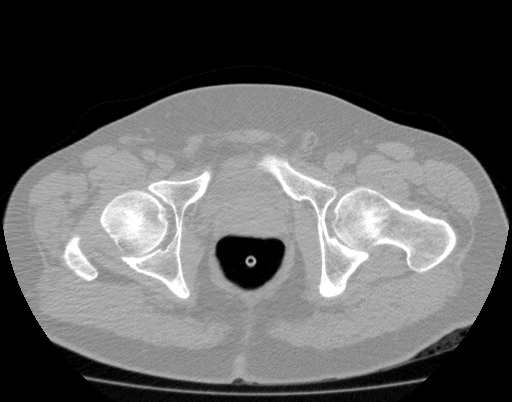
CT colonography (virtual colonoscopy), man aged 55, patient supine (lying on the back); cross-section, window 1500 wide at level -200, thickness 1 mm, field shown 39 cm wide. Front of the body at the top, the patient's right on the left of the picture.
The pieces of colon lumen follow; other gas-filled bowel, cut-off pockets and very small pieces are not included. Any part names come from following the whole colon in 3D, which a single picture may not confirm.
In pixels: boxes by their left, top, right and bottom edges, outlines as x,y pairs in turn, points as (x, y).
The slice lies about 17 cm below the top of the iliac crests. One piece of colon lumen.
1. Rectum, near the midline: (l=217, t=237, r=283, b=288); 3.7 cm wide; filled with gas.